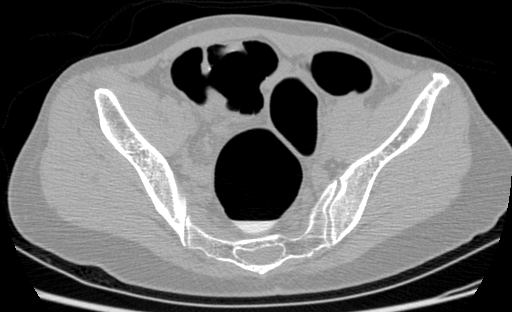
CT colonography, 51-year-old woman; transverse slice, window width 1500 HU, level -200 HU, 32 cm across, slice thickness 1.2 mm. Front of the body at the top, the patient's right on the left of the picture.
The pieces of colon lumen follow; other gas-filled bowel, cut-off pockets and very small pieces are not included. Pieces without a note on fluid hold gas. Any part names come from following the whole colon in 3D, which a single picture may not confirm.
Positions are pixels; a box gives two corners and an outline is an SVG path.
The fluid lies against the back wall of the bowel, so the patient is supine (face up).
Height: about 7 cm below the iliac crests. 4 separate pieces of colon lumen.
Cecum near the ascending colon, near the midline, at outline M250 41L269 46L277 59L275 68L258 85L262 106L257 112L231 109L228 99L211 85L204 89V100L197 102L174 83L173 63L185 52L193 48L201 50L200 73L207 77L213 65L208 59L209 47L221 46L216 52L221 57L233 52L246 54L243 43Z: 2.9 cm wide. Rectosigmoid region, near the midline, at x1=215 y1=129 x2=301 y2=232: 5.2 cm wide, about 5% fluid, contrast-tagged, about 390 HU, up to 9 mm deep, fluid at x1=232 y1=219 x2=275 y2=232. Sigmoid colon, near the midline, at x1=270 y1=79 x2=316 y2=154: 2.9 cm wide. Sigmoid colon, on the patient's left, at x1=311 y1=52 x2=371 y2=94: 2.6 cm wide.